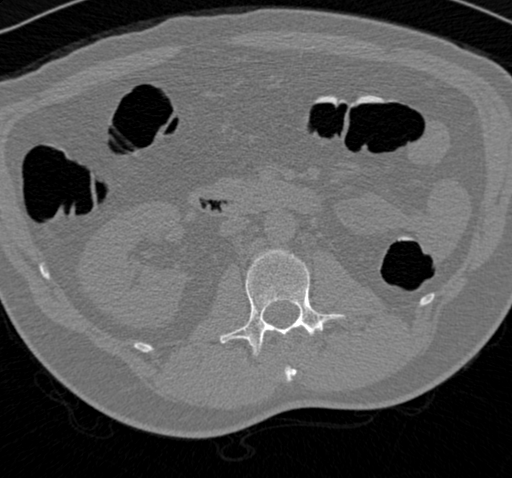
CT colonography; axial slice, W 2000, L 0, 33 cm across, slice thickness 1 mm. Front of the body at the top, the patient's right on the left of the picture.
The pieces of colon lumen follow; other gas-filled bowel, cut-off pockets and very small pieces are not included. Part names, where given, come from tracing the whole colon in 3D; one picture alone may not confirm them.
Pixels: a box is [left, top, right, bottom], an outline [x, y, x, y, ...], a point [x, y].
Position: prone (lying on the front), as the fluid layers on the anterior side.
Level: about 9 cm above the iliac crests. 6 separate pieces of colon lumen.
1. Right colic (hepatic) flexure running into the ascending colon, on the patient's right: [23, 146, 91, 221]; 3.3 cm wide; gas only.
2. Right colic (hepatic) flexure, on the patient's right: [96, 182, 105, 201]; 0.5 cm wide; filled with gas.
3. Transverse colon, on the patient's right: outline [141, 85, 157, 89, 167, 99, 172, 110, 165, 122, 157, 128, 150, 143, 139, 147, 124, 138, 114, 125, 113, 119, 122, 99]; 2.9 cm wide; no fluid.
4. Transverse colon, on the patient's left: [310, 96, 346, 136]; 2.0 cm wide; about 15% fluid, tagged (550 HU), up to 7 mm deep, fluid at [316, 96, 344, 106].
5. Transverse colon, on the patient's left: [345, 96, 423, 152]; 3.2 cm wide; 10% of it is fluid, tagged (530 HU), fluid at [351, 96, 395, 108].
6. Descending colon, on the patient's left: [381, 237, 433, 289]; 2.6 cm wide; a little fluid, tagged (420 HU), up to 3 mm deep, fluid at [398, 237, 411, 241].